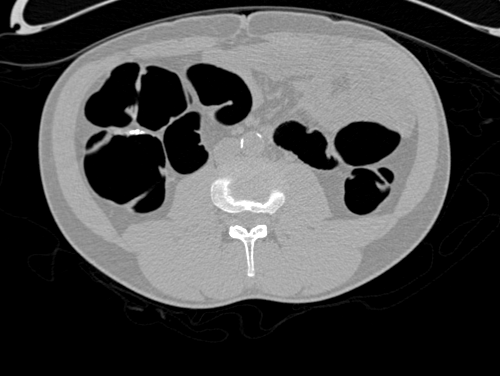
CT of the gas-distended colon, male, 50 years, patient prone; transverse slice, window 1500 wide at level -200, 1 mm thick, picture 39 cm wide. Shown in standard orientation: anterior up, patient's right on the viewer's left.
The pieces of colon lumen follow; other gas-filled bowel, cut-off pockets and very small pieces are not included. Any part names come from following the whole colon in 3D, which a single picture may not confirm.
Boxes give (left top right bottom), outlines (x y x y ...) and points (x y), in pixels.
Height: about 3 cm above the top of the iliac crests. The open lumen of the colon shows in 5 places.
Ascending colon, on the patient's right, at (84 135 164 212): 4.7 cm wide, gas, with bright residue at its wall. Transverse colon, on the patient's right, at (85 63 186 130): 3.4 cm wide, gas-filled, no fluid. Ascending colon, on the patient's right, at (86 131 105 147): 0.5 cm wide, gas only. Descending colon, on the patient's left, at (345 169 388 214): 2.6 cm wide, no fluid. Descending colon, on the patient's left, at (379 168 392 182): 0.6 cm wide, filled with gas.